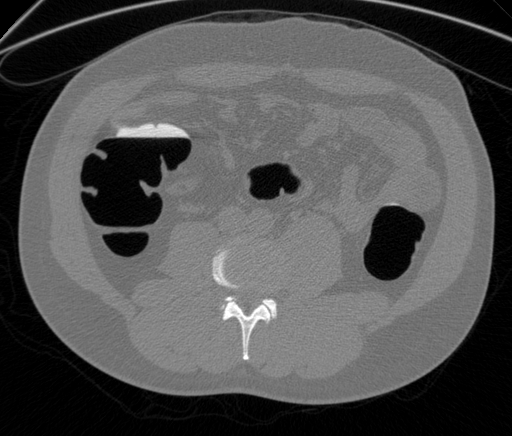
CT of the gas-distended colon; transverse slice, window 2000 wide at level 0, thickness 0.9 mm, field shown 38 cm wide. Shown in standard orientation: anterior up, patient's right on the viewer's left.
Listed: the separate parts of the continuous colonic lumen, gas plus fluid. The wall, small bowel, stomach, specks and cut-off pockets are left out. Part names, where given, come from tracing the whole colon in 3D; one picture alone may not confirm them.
Boxes give (left top right bottom), outlines (x y x y ...) and points (x y), in pixels.
Position: prone, as the fluid layers on the front side.
The slice lies about 3 cm above the top of the iliac crests. 4 separate pieces of colon lumen.
Ascending colon near the cecum, on the patient's right, at (81 123 189 225): 3.8 cm wide, fluid fills about 15%, tagged (640 HU), up to 13 mm deep, fluid at (112 123 187 139). Ascending colon, on the patient's right, at (103 233 147 255): 1.6 cm wide, no fluid. Sigmoid colon, near the midline, at (250 164 297 198): 2.1 cm wide, no fluid. Descending colon, on the patient's left, at (364 203 423 279): 3.3 cm wide, no fluid.